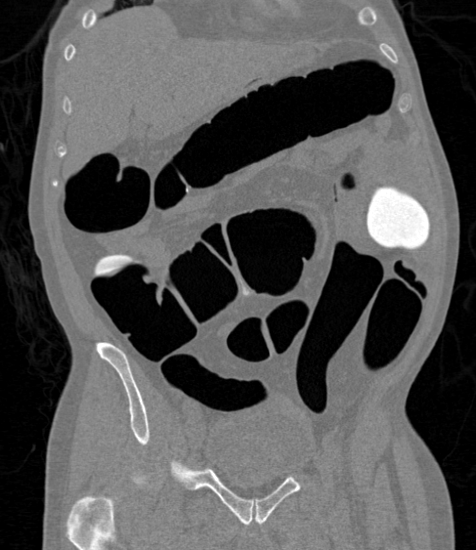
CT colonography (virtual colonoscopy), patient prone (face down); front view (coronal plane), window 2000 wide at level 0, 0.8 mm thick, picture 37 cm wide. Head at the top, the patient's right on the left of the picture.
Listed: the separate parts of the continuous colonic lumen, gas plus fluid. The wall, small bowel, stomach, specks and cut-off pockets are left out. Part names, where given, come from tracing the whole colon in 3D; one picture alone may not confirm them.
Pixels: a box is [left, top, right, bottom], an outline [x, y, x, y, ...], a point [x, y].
Colon lumen: 12 pieces.
1. Colon, on the patient's right: [65, 154, 149, 231]; 4.5 cm wide; gas only.
2. Colon, on the patient's right: outline [117, 254, 129, 255, 138, 262, 135, 265, 144, 267, 141, 279, 147, 285, 156, 285, 157, 304, 162, 304, 166, 289, 196, 330, 193, 337, 158, 361, 133, 345, 131, 333, 117, 327, 92, 291, 93, 280, 111, 278, 128, 266, 117, 266, 98, 275, 98, 261]; 3.9 cm wide; 10% of it is fluid, contrast-tagged, about 720 HU, fluid at [96, 254, 135, 272].
3. Colon, across the midline: outline [360, 60, 375, 62, 393, 79, 390, 103, 383, 112, 369, 113, 320, 135, 308, 134, 286, 148, 225, 173, 209, 185, 192, 186, 176, 167, 185, 193, 171, 206, 156, 205, 155, 182, 160, 172, 192, 134, 210, 124, 220, 111, 261, 86, 274, 86, 290, 77, 305, 79, 313, 72, 332, 71, 336, 66]; 5.0 cm wide; gas-filled, no fluid.
4. Colon, on the patient's right: outline [180, 354, 192, 356, 201, 367, 222, 379, 258, 381, 265, 395, 258, 402, 235, 410, 210, 407, 171, 383, 164, 375, 162, 364, 169, 357]; 2.6 cm wide; filled with gas.
5. Colon, on the patient's right: outline [197, 243, 205, 246, 226, 267, 236, 285, 234, 297, 201, 322, 170, 276, 173, 262, 187, 251, 191, 253]; 4.1 cm wide; gas-filled, no fluid.
6. Colon, near the midline: outline [216, 223, 220, 225, 220, 233, 230, 264, 211, 244, 202, 238, 203, 232]; 1.3 cm wide; gas-filled, no fluid.
7. Colon, on the patient's left: [227, 209, 314, 294]; 5.5 cm wide; gas-filled, no fluid.
8. Colon, near the midline: [227, 318, 268, 361]; 2.6 cm wide; filled with gas.
9. Colon, on the patient's left: outline [293, 301, 300, 301, 306, 306, 306, 317, 303, 325, 293, 336, 286, 348, 278, 352, 266, 321, 268, 316, 279, 306]; 2.5 cm wide; no fluid.
10. Colon, on the patient's left: outline [343, 242, 357, 254, 376, 259, 382, 277, 326, 363, 325, 405, 316, 412, 304, 402, 299, 391, 298, 358, 329, 276, 336, 246]; 3.8 cm wide; gas only.
11. Colon, on the patient's left: [364, 279, 420, 368]; 3.6 cm wide; no fluid.
12. Colon, on the patient's left: [367, 186, 429, 249]; 4.2 cm wide; filled with fluid, contrast-tagged, about 970 HU.